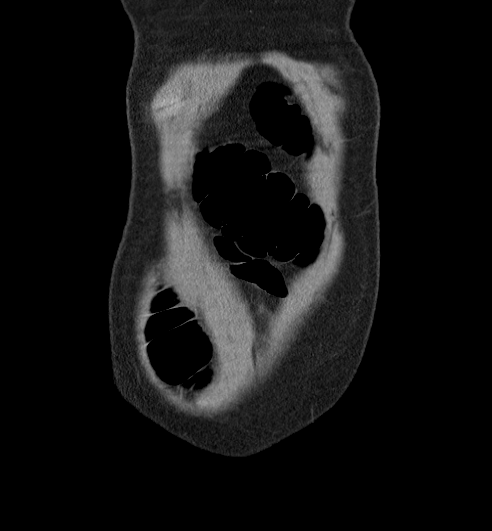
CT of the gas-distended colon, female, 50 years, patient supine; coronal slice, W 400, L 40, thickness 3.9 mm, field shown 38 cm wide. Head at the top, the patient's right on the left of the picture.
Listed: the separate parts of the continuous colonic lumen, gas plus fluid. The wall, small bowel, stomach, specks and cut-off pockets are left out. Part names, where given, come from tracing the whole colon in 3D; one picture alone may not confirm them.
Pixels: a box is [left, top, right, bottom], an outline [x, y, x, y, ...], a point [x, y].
Colon lumen: 4 pieces.
1. Cecum near the ascending colon, on the patient's right: outline [173, 309, 180, 309, 187, 313, 188, 317, 150, 337, 148, 329, 153, 317, 157, 314]; 1.4 cm wide; gas-filled, no fluid.
2. Cecum, on the patient's right: [150, 322, 208, 381]; 3.6 cm wide; filled with gas.
3. Transverse colon running into the hepatic flexure, near the midline: outline [234, 147, 241, 149, 241, 157, 249, 151, 264, 157, 268, 170, 258, 176, 264, 176, 265, 182, 270, 174, 280, 174, 290, 182, 293, 190, 287, 205, 301, 196, 307, 203, 305, 212, 315, 209, 320, 228, 315, 247, 307, 257, 298, 259, 301, 250, 287, 259, 279, 257, 278, 243, 270, 254, 268, 250, 264, 255, 252, 254, 239, 243, 244, 233, 230, 238, 223, 231, 228, 221, 224, 223, 222, 217, 219, 225, 215, 225, 206, 217, 202, 204, 210, 192, 198, 196, 199, 163, 202, 157]; 4.4 cm wide; filled with gas.
4. Transverse colon, on the patient's left: outline [271, 89, 278, 94, 287, 107, 296, 108, 297, 116, 304, 122, 307, 142, 300, 150, 292, 150, 286, 145, 286, 141, 274, 141, 259, 128, 258, 120, 253, 112, 253, 104, 261, 93]; 2.8 cm wide; filled with gas.